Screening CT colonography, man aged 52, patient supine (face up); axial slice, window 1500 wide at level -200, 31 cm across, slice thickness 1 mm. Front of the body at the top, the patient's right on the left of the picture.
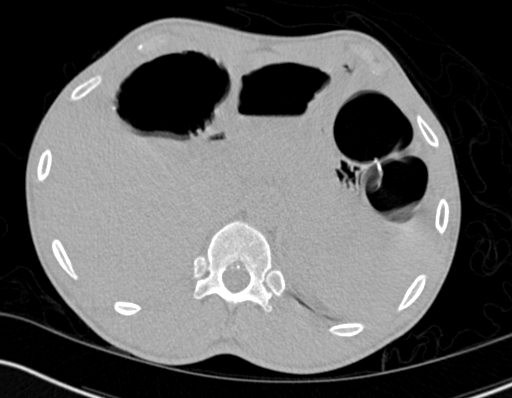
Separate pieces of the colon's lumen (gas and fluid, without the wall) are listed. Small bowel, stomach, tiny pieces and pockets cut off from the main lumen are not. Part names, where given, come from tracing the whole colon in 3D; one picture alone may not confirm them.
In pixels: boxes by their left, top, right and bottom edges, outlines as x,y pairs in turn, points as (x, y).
The slice lies about 15 cm above the iliac crests. Colon lumen: 3 pieces.
Right colic (hepatic) flexure, on the patient's right, at (l=118, t=51, r=228, b=134): 4.7 cm wide, gas-filled, no fluid. Transverse colon near the splenic flexure, on the patient's left, at (l=334, t=93, r=411, b=161): 3.8 cm wide, gas-filled, no fluid. Descending colon near the splenic flexure, on the patient's left, at (l=367, t=157, r=427, b=210): 2.5 cm wide, no fluid.
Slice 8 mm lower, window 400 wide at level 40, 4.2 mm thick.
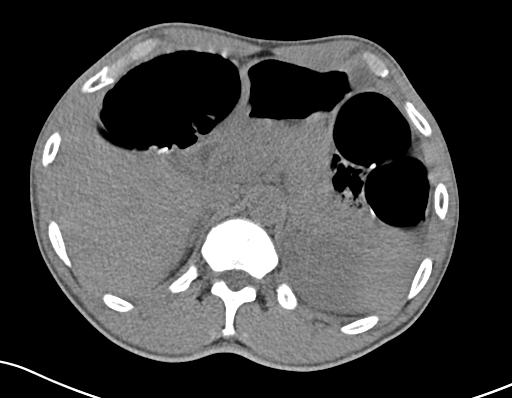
3 separate pieces of colon lumen.
Right colic (hepatic) flexure, on the patient's right, at (l=103, t=53, r=238, b=146): 4.8 cm wide, no fluid. Transverse colon near the splenic flexure, on the patient's left, at (l=335, t=95, r=408, b=164): 3.6 cm wide, no fluid. Descending colon near the splenic flexure, on the patient's left, at (l=368, t=164, r=426, b=222): 3.1 cm wide, gas only.
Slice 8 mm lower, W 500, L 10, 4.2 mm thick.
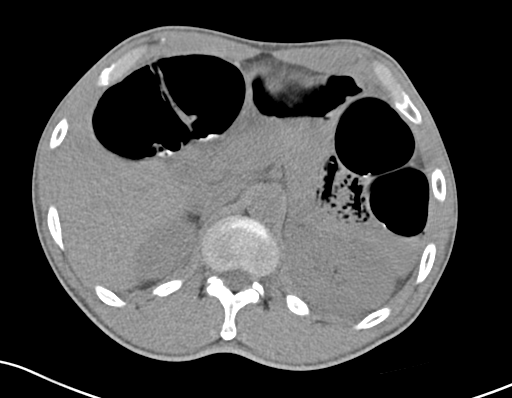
4 separate pieces of colon lumen.
Right colic (hepatic) flexure running into the ascending colon, on the patient's right, at outline (145,67,161,101,185,127,186,138,180,137,178,148,173,149,153,140,147,148,148,153,154,151,152,154,131,156,115,151,99,138,94,116,107,91): 4.1 cm wide, gas-filled, no fluid. Transverse colon running into the right colic (hepatic) flexure, near the midline, at (l=160, t=56, r=243, b=136): 3.5 cm wide, filled with gas. Transverse colon near the splenic flexure, on the patient's left, at (l=336, t=100, r=412, b=173): 4.1 cm wide, no fluid. Descending colon near the splenic flexure, on the patient's left, at (l=371, t=171, r=427, b=234): 3.2 cm wide, gas-filled, no fluid.